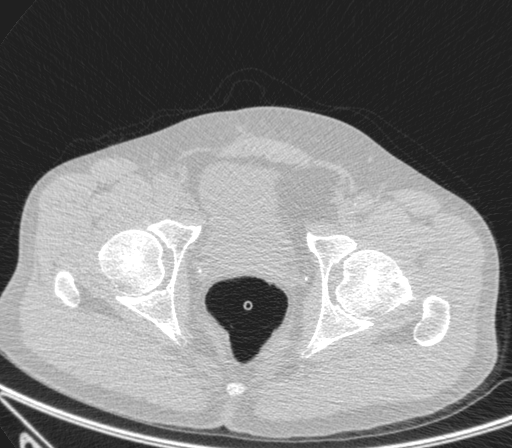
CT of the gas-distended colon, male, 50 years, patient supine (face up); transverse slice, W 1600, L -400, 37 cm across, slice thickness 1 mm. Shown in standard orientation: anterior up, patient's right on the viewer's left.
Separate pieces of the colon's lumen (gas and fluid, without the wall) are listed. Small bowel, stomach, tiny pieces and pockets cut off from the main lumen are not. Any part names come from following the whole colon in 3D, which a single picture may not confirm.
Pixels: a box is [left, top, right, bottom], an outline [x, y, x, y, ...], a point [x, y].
Level: about 15 cm below the iliac crests. Colon lumen: one piece.
1. Rectum, near the midline: outline [241, 278, 256, 278, 270, 287, 273, 285, 284, 294, 286, 307, 280, 323, 268, 332, 269, 336, 258, 350, 253, 351, 256, 353, 240, 361, 235, 356, 229, 330, 208, 309, 206, 295, 219, 282, 235, 282, 234, 279]; 4.4 cm wide; no fluid.
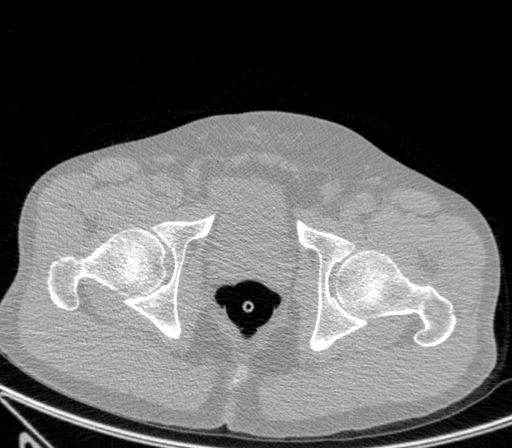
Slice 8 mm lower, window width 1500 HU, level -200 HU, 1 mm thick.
The open lumen of the colon shows in one place.
1. Rectum, near the midline: outline [248, 281, 261, 284, 272, 292, 271, 294, 277, 294, 279, 298, 279, 302, 273, 304, 269, 317, 265, 322, 256, 326, 251, 334, 242, 332, 244, 328, 230, 318, 227, 312, 229, 308, 225, 304, 219, 303, 216, 298, 219, 289, 225, 286, 233, 288, 239, 283]; 3.2 cm wide; gas only.
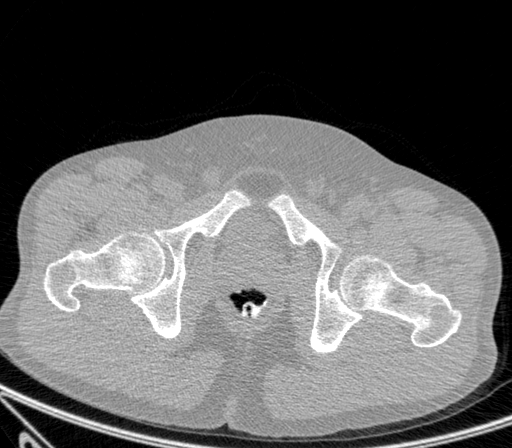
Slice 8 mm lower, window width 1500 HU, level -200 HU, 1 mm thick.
Colon lumen: one piece.
1. Rectum: [231, 291, 264, 308]; 0.6 cm wide; gas-filled; some tagged residue lies along the wall.